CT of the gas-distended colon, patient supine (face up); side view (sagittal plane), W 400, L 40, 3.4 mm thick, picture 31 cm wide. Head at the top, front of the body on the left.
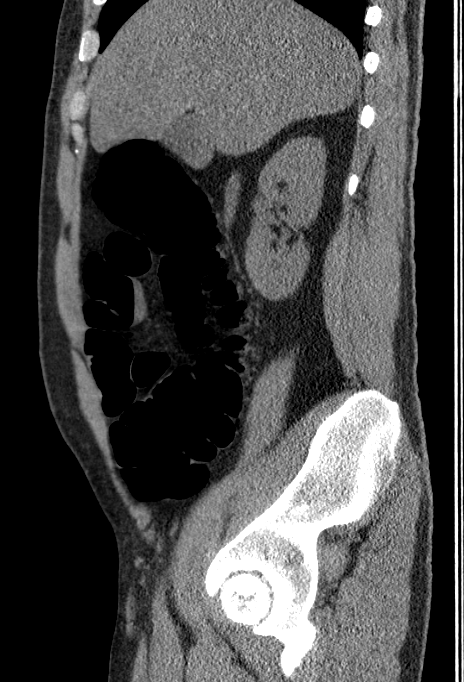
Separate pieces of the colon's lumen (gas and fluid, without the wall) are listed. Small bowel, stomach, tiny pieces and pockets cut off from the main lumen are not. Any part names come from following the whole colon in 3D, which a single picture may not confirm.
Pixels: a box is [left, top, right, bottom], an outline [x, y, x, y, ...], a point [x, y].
The plane lies 6 cm right of the midline. Colon lumen: 5 pieces.
1. Hepatic flexure running into the ascending colon: outline [133, 140, 155, 146, 160, 152, 155, 163, 162, 164, 168, 159, 174, 162, 203, 195, 209, 210, 195, 224, 209, 217, 214, 224, 189, 245, 215, 232, 216, 239, 210, 247, 196, 255, 161, 250, 147, 242, 146, 238, 151, 236, 149, 223, 140, 231, 128, 228, 123, 225, 126, 214, 117, 223, 108, 216, 107, 209, 114, 203, 112, 198, 99, 204, 94, 189, 96, 181, 118, 149]; 4.2 cm wide; gas only.
2. Cecum near the ascending colon: outline [207, 356, 239, 382, 236, 412, 219, 413, 233, 428, 231, 438, 219, 444, 204, 436, 203, 441, 214, 449, 208, 458, 191, 455, 185, 448, 169, 449, 167, 455, 186, 459, 185, 470, 203, 468, 204, 480, 184, 495, 161, 493, 141, 497, 124, 473, 139, 471, 141, 467, 137, 463, 119, 462, 111, 427, 117, 423, 132, 432, 134, 427, 121, 419, 123, 415, 137, 403, 147, 406, 149, 401, 154, 402, 155, 390, 181, 369, 191, 381, 201, 384, 198, 361]; 4.2 cm wide; gas only.
3. Ascending colon: [199, 251, 220, 273]; 1.1 cm wide; gas-filled, no fluid.
4. Ascending colon: [218, 284, 234, 300]; 0.9 cm wide; filled with gas.
5. Ascending colon: [223, 305, 242, 325]; 0.9 cm wide; no fluid.